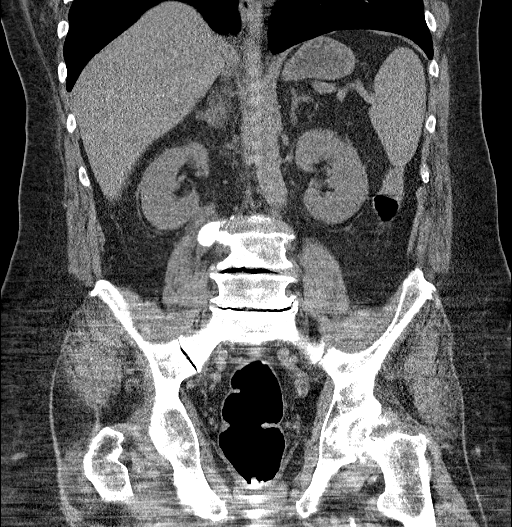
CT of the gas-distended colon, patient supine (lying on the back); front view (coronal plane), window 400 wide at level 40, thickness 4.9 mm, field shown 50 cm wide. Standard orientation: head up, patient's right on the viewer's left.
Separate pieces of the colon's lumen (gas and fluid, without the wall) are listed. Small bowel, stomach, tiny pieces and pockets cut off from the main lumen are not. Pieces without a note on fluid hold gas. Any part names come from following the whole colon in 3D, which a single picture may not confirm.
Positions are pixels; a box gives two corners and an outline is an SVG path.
The open lumen of the colon shows in one place.
1. Colon, near the midline: x1=220 y1=366 x2=283 y2=479; 4.5 cm wide; gas-filled; some tagged residue lies along the wall.